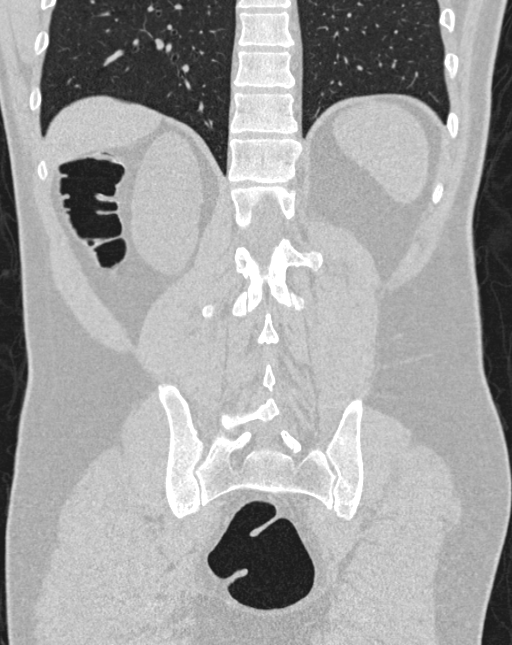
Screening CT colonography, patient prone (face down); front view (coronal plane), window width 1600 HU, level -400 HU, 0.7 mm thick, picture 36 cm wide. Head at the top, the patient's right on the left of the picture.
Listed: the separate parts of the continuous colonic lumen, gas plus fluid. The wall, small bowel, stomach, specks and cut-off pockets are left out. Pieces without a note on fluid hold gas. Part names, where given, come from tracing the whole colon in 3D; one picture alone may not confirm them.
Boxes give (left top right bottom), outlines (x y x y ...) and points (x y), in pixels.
Colon lumen: 3 pieces.
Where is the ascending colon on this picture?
Right colic (hepatic) flexure running into the ascending colon, on the patient's right, (60 159 123 237), 2.5 cm wide; on the patient's right, (95 239 124 266), 1.5 cm wide.
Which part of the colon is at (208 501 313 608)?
Rectum near the sigmoid colon, 4.5 cm wide.